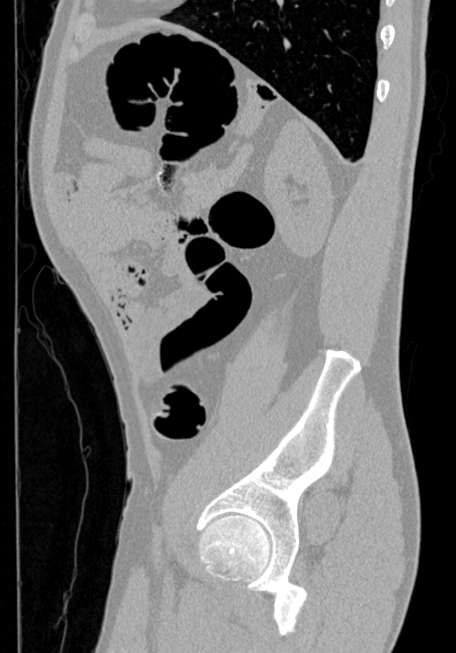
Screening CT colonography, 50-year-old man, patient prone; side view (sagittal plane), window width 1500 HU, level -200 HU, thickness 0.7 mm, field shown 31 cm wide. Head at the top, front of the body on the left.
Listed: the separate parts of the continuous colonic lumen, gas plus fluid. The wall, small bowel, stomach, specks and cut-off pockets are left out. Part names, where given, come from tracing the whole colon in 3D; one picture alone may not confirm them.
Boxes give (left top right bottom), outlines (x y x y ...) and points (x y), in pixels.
The plane lies 7 cm left of the midline. The open lumen of the colon shows in 3 places.
1. Stretch from the descending colon to the transverse colon: (107 33 236 159); 3.5 cm wide; filled with gas.
2. Sigmoid colon: (155 386 204 438); 2.1 cm wide; filled with gas.
3. Descending colon: (209 192 273 247); 3.5 cm wide; filled with gas.